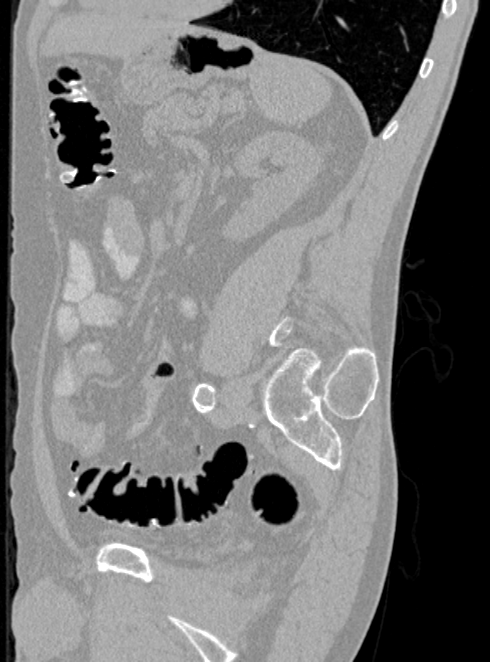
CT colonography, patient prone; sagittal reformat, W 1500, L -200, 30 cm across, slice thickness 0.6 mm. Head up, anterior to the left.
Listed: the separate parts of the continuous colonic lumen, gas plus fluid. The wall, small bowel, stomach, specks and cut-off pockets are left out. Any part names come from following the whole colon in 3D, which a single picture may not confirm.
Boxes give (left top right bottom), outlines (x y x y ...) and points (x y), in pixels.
The plane lies 4 cm left of the midline. Colon lumen: 7 pieces.
1. Transverse colon: (49 79 69 93); 0.7 cm wide; gas-filled, no fluid.
2. Transverse colon: outline (55 99 89 102 97 111 94 120 103 121 108 127 98 138 101 142 109 139 110 144 108 148 100 149 99 153 111 154 111 159 107 164 94 162 91 171 97 174 93 181 86 184 72 187 67 184 74 181 79 170 77 166 60 159 58 149 66 135 61 133 61 122 55 120 57 114 50 108); 2.2 cm wide; gas-filled; some tagged residue lies along the wall.
3. Transverse colon: (59 68 78 82); 0.7 cm wide; gas only.
4. Sigmoid colon: (78 469 98 493); 0.7 cm wide; gas-filled, no fluid.
5. Sigmoid colon: outline (126 464 129 464 127 473 113 485 111 493 115 497 125 494 132 479 135 480 136 487 146 487 151 477 159 479 160 486 164 489 169 477 174 508 171 522 160 524 157 517 149 517 146 526 140 526 128 517 122 521 116 517 110 519 98 514 87 504 94 498 104 475 109 470 118 474); 2.0 cm wide; gas, with bright residue at its wall.
6. Sigmoid colon: outline (227 442 237 442 243 447 245 468 237 478 231 480 232 486 223 503 211 504 215 508 214 512 207 509 206 516 203 512 199 515 199 521 192 517 185 521 179 480 183 489 189 489 192 494 198 495 198 475 205 477 207 474 203 468 205 462 211 462 218 449); 1.9 cm wide; gas only.
7. Rectum near the sigmoid colon: (253 475 296 522); 2.1 cm wide; no fluid.